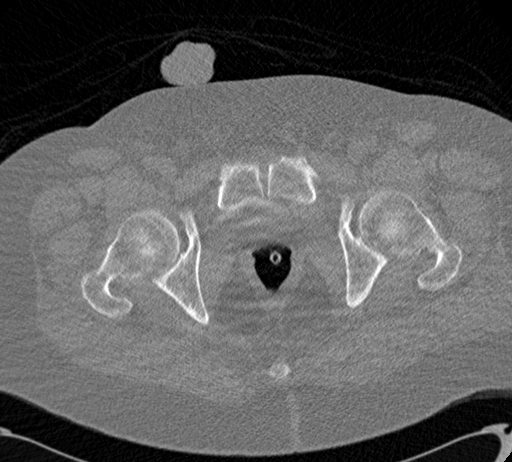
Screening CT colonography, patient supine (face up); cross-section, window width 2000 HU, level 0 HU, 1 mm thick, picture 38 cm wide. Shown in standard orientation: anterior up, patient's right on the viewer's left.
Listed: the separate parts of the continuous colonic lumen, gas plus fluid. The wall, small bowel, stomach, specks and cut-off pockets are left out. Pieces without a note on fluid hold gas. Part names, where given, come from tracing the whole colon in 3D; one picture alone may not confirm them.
In pixels: boxes by their left, top, right and bottom edges, outlines as x,y pairs in turn, points as (x, y).
The slice lies about 16 cm below the top of the iliac crests. One piece of colon lumen.
1. Rectum, near the midline: outline (267,249,269,251,268,259,276,267,280,264,282,259,281,250,283,252,284,249,290,251,288,258,288,272,276,288,273,286,267,287,257,273,255,267,256,258,254,255,256,253,258,255,260,253,263,255,264,253,262,251,264,252); 1.6 cm wide.